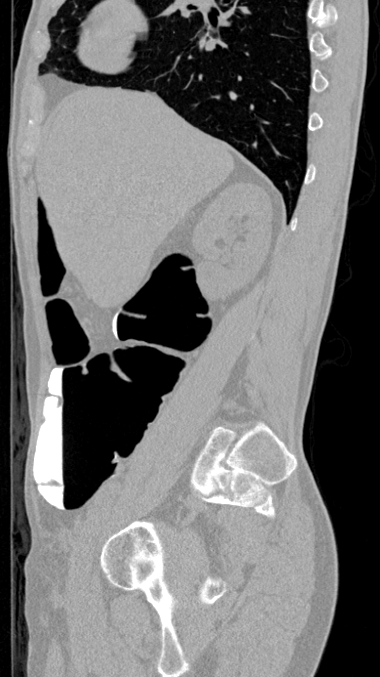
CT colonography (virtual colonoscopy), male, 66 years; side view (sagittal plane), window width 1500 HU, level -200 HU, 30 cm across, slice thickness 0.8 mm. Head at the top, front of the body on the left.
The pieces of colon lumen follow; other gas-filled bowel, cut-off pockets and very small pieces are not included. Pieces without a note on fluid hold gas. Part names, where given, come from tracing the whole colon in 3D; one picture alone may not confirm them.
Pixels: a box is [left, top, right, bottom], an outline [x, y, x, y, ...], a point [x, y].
The fluid lies against the anterior wall of the bowel, so the patient is prone (lying on the front).
The plane lies 5 cm right of the midline. The open lumen of the colon shows in 4 places.
Colonic loop at outline [136, 346, 152, 347, 178, 357, 183, 367, 171, 390, 160, 396, 155, 416, 146, 423, 132, 451, 127, 456, 113, 451, 112, 472, 81, 505, 56, 507, 40, 493, 33, 474, 44, 401, 54, 396, 48, 386, 50, 373, 55, 368, 79, 366, 80, 373, 86, 375, 90, 359, 106, 353, 109, 370, 131, 382, 113, 352]: 6.5 cm wide, about 20% fluid, contrast-tagged, about 840 HU, up to 26 mm deep, fluid at [33, 368, 65, 509]. Colonic loop at outline [38, 199, 44, 209, 55, 249, 65, 270, 57, 291, 48, 295, 44, 295, 42, 292, 42, 276, 38, 259]: 1.9 cm wide. Colonic loop at [46, 299, 89, 364]: 2.8 cm wide. Colonic loop at outline [173, 254, 191, 262, 179, 268, 194, 270, 195, 283, 206, 302, 207, 311, 195, 313, 197, 318, 210, 320, 205, 338, 192, 349, 181, 350, 115, 336, 116, 314, 147, 318, 145, 313, 123, 306, 151, 278, 158, 265]: 4.5 cm wide, under 5% fluid, tagged (840 HU), up to 5 mm deep, fluid at [113, 314, 118, 336].